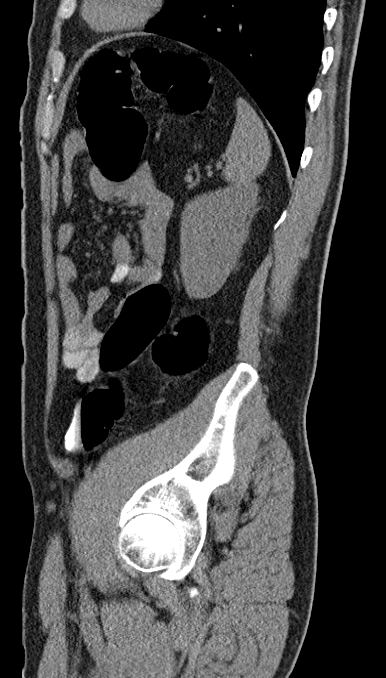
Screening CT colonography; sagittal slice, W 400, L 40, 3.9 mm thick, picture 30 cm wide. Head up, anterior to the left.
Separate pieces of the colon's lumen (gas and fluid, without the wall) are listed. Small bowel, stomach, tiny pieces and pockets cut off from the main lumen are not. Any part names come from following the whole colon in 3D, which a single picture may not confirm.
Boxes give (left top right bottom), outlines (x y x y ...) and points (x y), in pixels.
Patient prone (lying on the front): fluid settles along the front wall.
The plane lies 8 cm left of the midline. 5 separate pieces of colon lumen.
1. Sigmoid colon near the descending colon: outline (97 391 117 394 120 402 118 415 111 419 111 425 103 424 100 427 105 433 99 441 87 446 83 442 80 448 67 448 65 439 73 419 73 411 77 407 82 410 84 398); 2.6 cm wide; about 25% fluid, tagged (240 HU), up to 15 mm deep, fluid at (65 408 83 448).
2. Transverse colon near the splenic flexure: outline (104 50 115 53 125 63 123 68 114 68 113 73 128 79 132 101 119 103 119 108 138 113 145 128 134 167 119 172 125 176 117 179 106 174 113 173 112 170 95 162 87 141 88 129 78 110 83 69); 4.3 cm wide; no fluid.
3. Sigmoid colon: outline (150 286 160 287 167 295 168 311 164 323 130 360 116 368 105 368 102 364 105 337 118 321 128 299); 3.3 cm wide; filled with gas.
4. Splenic flexure: outline (146 50 155 51 159 55 167 53 190 56 201 63 208 89 201 107 189 112 178 110 168 98 174 87 173 83 166 90 157 90 146 82 135 57); 2.6 cm wide; filled with gas.
5. Descending colon near the sigmoid colon: (153 322 205 371); 2.5 cm wide; no fluid.